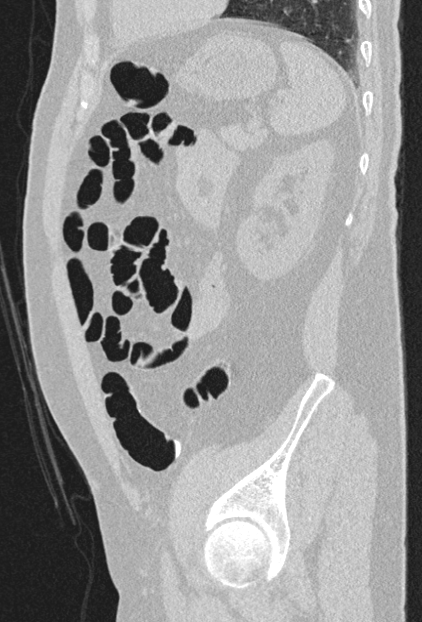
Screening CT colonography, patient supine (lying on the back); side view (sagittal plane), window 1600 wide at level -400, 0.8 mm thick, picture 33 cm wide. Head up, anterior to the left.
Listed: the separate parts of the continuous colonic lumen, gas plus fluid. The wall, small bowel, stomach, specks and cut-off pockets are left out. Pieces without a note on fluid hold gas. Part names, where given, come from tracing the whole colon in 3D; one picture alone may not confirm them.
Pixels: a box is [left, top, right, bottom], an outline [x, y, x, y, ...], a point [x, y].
The plane lies 8 cm left of the midline. The open lumen of the colon shows in 4 places.
Sigmoid colon at outline [108, 373, 118, 374, 123, 379, 135, 408, 139, 409, 139, 415, 162, 432, 167, 443, 176, 441, 179, 444, 178, 455, 164, 468, 156, 470, 142, 464, 121, 444, 114, 427, 117, 419, 109, 414, 106, 407, 106, 399, 113, 392, 106, 392, 102, 388, 103, 378]: 2.9 cm wide, under 5% fluid, tagged bright, near 630 HU, up to 5 mm deep, fluid at [173, 441, 179, 456]. Left colic (splenic) flexure at outline [120, 63, 131, 63, 136, 69, 145, 68, 154, 77, 160, 74, 167, 83, 167, 90, 163, 97, 155, 104, 145, 108, 137, 107, 142, 101, 141, 99, 134, 97, 126, 97, 125, 99, 111, 81, 111, 71]: 2.3 cm wide. Junction of the sigmoid and descending colon at [184, 389, 198, 406]: 0.9 cm wide. Junction of the sigmoid and descending colon at outline [213, 368, 218, 368, 224, 372, 227, 379, 226, 385, 215, 398, 208, 389, 206, 391, 207, 398, 204, 399, 200, 394, 197, 385, 202, 381, 202, 378, 208, 371]: 1.7 cm wide.